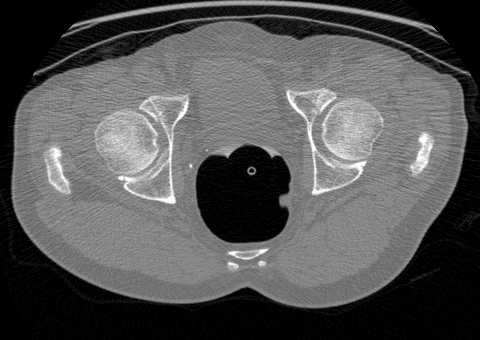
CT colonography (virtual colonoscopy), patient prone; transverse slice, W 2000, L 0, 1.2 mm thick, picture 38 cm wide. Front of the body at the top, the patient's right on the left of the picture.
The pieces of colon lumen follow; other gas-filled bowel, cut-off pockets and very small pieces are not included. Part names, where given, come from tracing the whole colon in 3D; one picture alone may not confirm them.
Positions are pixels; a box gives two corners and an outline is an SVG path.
The slice lies about 14 cm below the top of the iliac crests. The open lumen of the colon shows in one place.
1. Rectum, across the midline: x1=196 y1=146 x2=289 y2=241; 6.2 cm wide; gas, with bright residue at its wall.